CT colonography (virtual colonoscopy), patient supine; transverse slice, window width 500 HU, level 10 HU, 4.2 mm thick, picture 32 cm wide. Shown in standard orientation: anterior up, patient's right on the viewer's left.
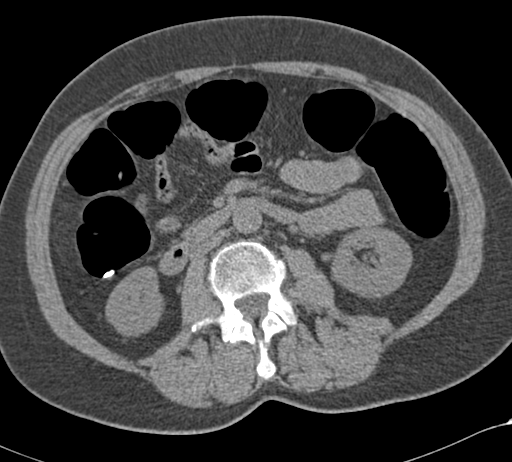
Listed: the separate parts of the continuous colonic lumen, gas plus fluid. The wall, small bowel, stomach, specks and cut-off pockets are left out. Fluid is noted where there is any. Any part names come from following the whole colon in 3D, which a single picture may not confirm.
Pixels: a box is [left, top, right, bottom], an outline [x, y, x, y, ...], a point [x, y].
The slice lies about 5 cm above the top of the iliac crests. 6 separate pieces of colon lumen.
1. Right colic (hepatic) flexure, on the patient's right: outline [97, 130, 107, 131, 124, 149, 131, 163, 132, 174, 127, 178, 124, 169, 120, 167, 116, 174, 113, 173, 108, 178, 113, 187, 84, 193, 80, 189, 89, 185, 88, 180, 82, 178, 75, 183, 72, 182, 68, 169, 72, 160]; 2.6 cm wide.
2. Ascending colon near the right colic (hepatic) flexure, on the patient's right: [78, 198, 148, 275]; 2.6 cm wide.
3. Transverse colon, on the patient's right: outline [149, 102, 153, 104, 153, 109, 160, 119, 163, 118, 161, 104, 171, 105, 178, 118, 170, 139, 162, 145, 163, 149, 160, 151, 155, 147, 154, 154, 146, 157, 142, 155, 141, 148, 134, 150, 110, 127, 109, 118, 115, 113, 125, 116, 130, 108]; 2.5 cm wide.
4. Transverse colon, near the midline: [187, 81, 264, 140]; 2.8 cm wide.
5. Transverse colon, on the patient's left: [304, 91, 373, 150]; 3.3 cm wide.
6. Descending colon, on the patient's left: outline [389, 120, 411, 123, 416, 128, 414, 134, 424, 137, 439, 163, 446, 216, 434, 233, 420, 233, 403, 221, 377, 168, 359, 150, 371, 129]; 3.7 cm wide.
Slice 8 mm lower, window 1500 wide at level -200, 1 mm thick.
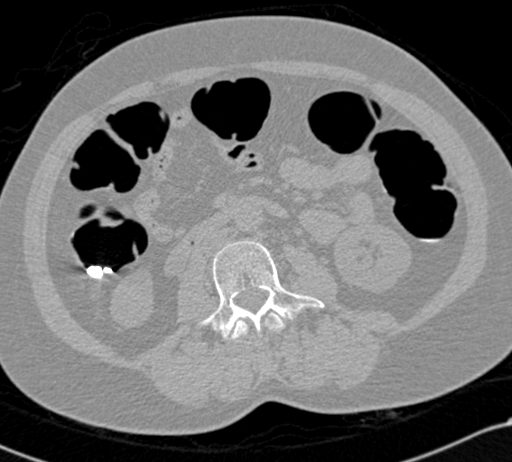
The open lumen of the colon shows in 6 places.
1. Right colic (hepatic) flexure, on the patient's right: [71, 130, 139, 191]; 2.8 cm wide.
2. Ascending colon near the right colic (hepatic) flexure, on the patient's right: [73, 220, 146, 271]; 2.3 cm wide; gas-filled; some tagged residue lies along the wall.
3. Transverse colon, on the patient's right: outline [143, 102, 155, 104, 159, 108, 157, 113, 160, 119, 164, 122, 167, 118, 168, 124, 159, 148, 153, 152, 153, 148, 149, 145, 146, 148, 146, 157, 140, 158, 134, 146, 113, 129, 107, 118, 109, 115, 115, 115, 121, 110]; 2.5 cm wide.
4. Transverse colon, near the midline: [191, 78, 269, 140]; 3.2 cm wide.
5. Transverse colon, on the patient's left: [309, 92, 374, 152]; 3.4 cm wide.
6. Descending colon, on the patient's left: outline [393, 130, 411, 131, 427, 141, 444, 166, 442, 183, 432, 183, 430, 188, 449, 192, 455, 199, 455, 208, 450, 227, 436, 242, 420, 240, 394, 212, 396, 198, 388, 192, 380, 175, 375, 161, 377, 150, 370, 149, 377, 134]; 3.6 cm wide; a little fluid, tagged (200 HU), up to 4 mm deep, fluid at [420, 237, 439, 242].
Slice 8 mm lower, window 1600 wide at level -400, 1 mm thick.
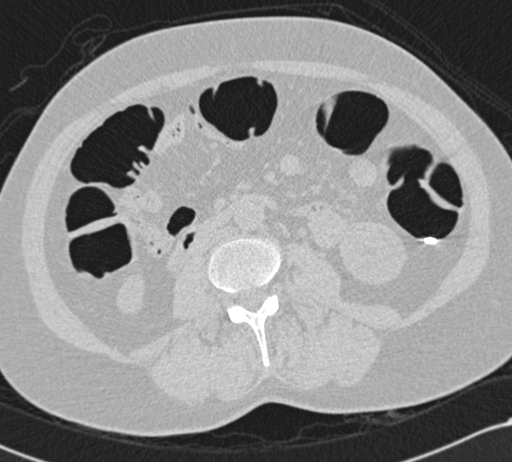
The open lumen of the colon shows in 7 places.
1. Ascending colon near the cecum, on the patient's right: [66, 187, 114, 230]; 2.1 cm wide.
2. Ascending colon, on the patient's right: [70, 224, 130, 277]; 2.5 cm wide.
3. Transverse colon near the right colic (hepatic) flexure, on the patient's right: outline [135, 105, 145, 107, 153, 121, 152, 108, 157, 108, 163, 116, 151, 148, 143, 144, 136, 147, 148, 162, 133, 160, 131, 165, 138, 173, 132, 168, 127, 170, 125, 175, 133, 181, 120, 187, 101, 180, 78, 179, 71, 164, 83, 142, 111, 116]; 3.2 cm wide.
4. Transverse colon, near the midline: [200, 77, 276, 139]; 3.2 cm wide.
5. Transverse colon, on the patient's left: [317, 92, 387, 153]; 3.1 cm wide.
6. Descending colon, on the patient's left: outline [413, 147, 427, 151, 431, 158, 422, 177, 416, 179, 418, 186, 436, 206, 456, 213, 452, 228, 434, 243, 427, 243, 421, 236, 415, 236, 404, 228, 388, 207, 390, 193, 400, 188, 405, 180, 402, 174, 393, 183, 390, 182, 390, 158, 395, 151]; 2.5 cm wide; a little fluid, tagged bright, near 1740 HU, up to 5 mm deep, fluid at [422, 236, 439, 243].
7. Descending colon, on the patient's left: outline [440, 164, 450, 166, 458, 179, 461, 192, 461, 204, 459, 206, 440, 195, 430, 184, 431, 177, 437, 166]; 1.6 cm wide.